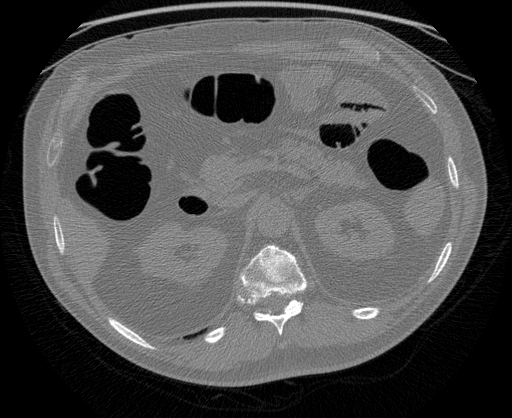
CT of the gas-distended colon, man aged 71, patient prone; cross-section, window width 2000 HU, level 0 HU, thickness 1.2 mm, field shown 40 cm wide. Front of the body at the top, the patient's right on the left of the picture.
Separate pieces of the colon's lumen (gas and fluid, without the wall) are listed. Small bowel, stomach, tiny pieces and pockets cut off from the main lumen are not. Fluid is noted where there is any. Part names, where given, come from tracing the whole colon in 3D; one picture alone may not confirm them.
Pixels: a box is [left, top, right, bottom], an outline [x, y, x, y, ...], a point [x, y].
Height: about 14 cm above the iliac crests. The open lumen of the colon shows in 5 places.
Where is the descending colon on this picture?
On the patient's left, [368, 140, 427, 189], 3.2 cm wide.
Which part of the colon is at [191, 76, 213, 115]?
Transverse colon, 1.7 cm wide.
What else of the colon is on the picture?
Ascending colon near the right colic (hepatic) flexure, on the patient's right, [76, 151, 150, 219], 4.1 cm wide.
Right colic (hepatic) flexure, on the patient's right, [87, 94, 144, 150], 3.3 cm wide.
Transverse colon, near the midline, [216, 74, 274, 122], 3.4 cm wide.
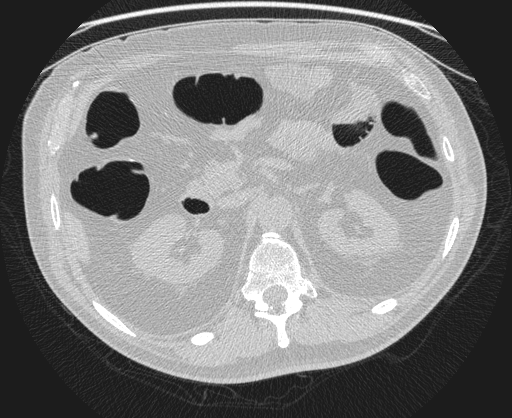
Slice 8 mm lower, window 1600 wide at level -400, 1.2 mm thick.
The open lumen of the colon shows in 5 places.
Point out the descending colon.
On the patient's left, [376, 151, 441, 199], 3.2 cm wide; on the patient's left, outline [395, 102, 407, 110, 411, 110, 409, 112, 413, 112, 420, 120, 432, 146, 433, 156, 419, 154, 411, 137, 392, 134, 385, 127, 382, 120, 383, 109, 389, 103], 2.2 cm wide.
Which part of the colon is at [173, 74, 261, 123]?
Transverse colon, 3.4 cm wide.
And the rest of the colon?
Ascending colon near the right colic (hepatic) flexure, on the patient's right, [71, 161, 148, 218], 3.7 cm wide.
Right colic (hepatic) flexure, on the patient's right, [86, 92, 138, 147], 3.5 cm wide.
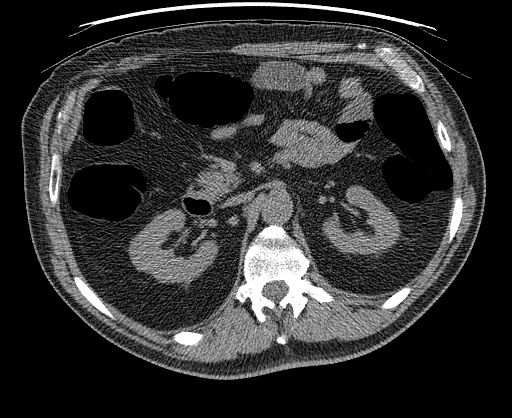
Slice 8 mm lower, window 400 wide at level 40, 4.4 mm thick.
Colon lumen: 5 pieces.
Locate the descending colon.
On the patient's left, outline [383, 96, 410, 96, 417, 100, 450, 171, 449, 179, 443, 180, 444, 187, 430, 189, 415, 201, 400, 197, 388, 182, 385, 166, 390, 159, 401, 158, 444, 178, 406, 153, 383, 131, 375, 115, 376, 104], 3.5 cm wide.
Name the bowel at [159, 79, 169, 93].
Transverse colon, 0.7 cm wide.
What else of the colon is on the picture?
Ascending colon near the right colic (hepatic) flexure, on the patient's right, [69, 166, 143, 219], 3.9 cm wide.
Transverse colon near the right colic (hepatic) flexure, on the patient's right, [84, 91, 132, 144], 3.3 cm wide.
Transverse colon, on the patient's right, [170, 73, 249, 126], 3.9 cm wide.